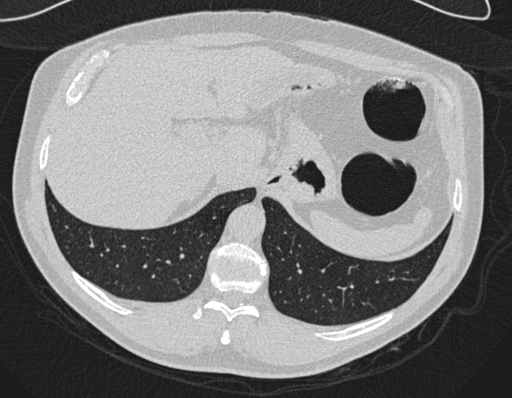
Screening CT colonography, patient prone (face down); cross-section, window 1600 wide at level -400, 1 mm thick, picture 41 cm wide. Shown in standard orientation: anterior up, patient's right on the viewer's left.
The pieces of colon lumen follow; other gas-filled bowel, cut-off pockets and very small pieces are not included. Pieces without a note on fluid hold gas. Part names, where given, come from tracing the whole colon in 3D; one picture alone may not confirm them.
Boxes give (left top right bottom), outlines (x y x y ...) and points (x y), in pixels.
Level: about 18 cm above the iliac crests. 2 separate pieces of colon lumen.
Descending colon near the left colic (splenic) flexure, on the patient's left, at (342 154 415 215): 4.5 cm wide. Transverse colon near the left colic (splenic) flexure, on the patient's left, at (363 79 424 140): 4.7 cm wide, almost all gas.